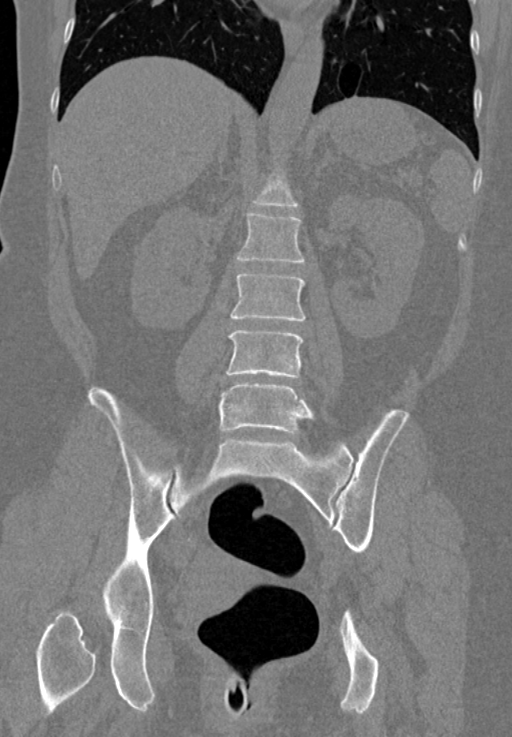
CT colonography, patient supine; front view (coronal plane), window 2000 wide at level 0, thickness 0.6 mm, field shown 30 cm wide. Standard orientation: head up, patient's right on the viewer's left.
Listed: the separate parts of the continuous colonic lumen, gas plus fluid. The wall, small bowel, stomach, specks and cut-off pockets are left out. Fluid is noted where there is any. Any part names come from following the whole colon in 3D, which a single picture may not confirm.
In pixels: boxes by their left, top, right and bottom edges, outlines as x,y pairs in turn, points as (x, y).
The open lumen of the colon shows in 2 places.
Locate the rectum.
Across the midline, outline (260,587,286,588,304,595,315,610,317,634,308,649,254,665,247,671,246,680,239,669,202,642,198,631,208,618,231,609), 4.2 cm wide.
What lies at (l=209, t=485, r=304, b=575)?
Rectosigmoid region, 2.9 cm wide.